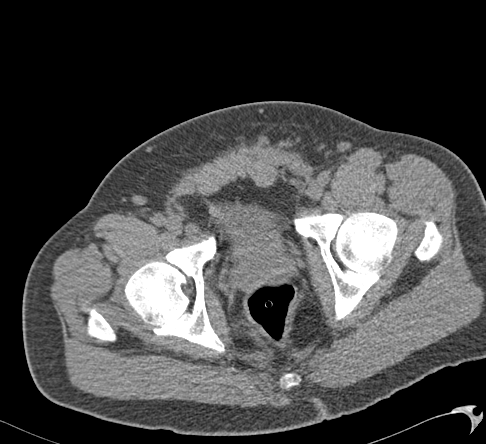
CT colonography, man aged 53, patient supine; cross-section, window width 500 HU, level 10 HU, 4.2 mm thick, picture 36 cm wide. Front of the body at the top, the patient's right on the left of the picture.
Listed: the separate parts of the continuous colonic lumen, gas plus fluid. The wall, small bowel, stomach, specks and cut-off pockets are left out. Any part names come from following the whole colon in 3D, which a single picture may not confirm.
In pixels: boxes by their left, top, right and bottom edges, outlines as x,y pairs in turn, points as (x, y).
The slice lies about 13 cm below the iliac crests. The open lumen of the colon shows in one place.
1. Rectum: outline (283,287,290,287,292,289,292,295,286,302,280,334,274,336,253,316,249,300,261,290,272,289,277,291); 2.6 cm wide; filled with gas.